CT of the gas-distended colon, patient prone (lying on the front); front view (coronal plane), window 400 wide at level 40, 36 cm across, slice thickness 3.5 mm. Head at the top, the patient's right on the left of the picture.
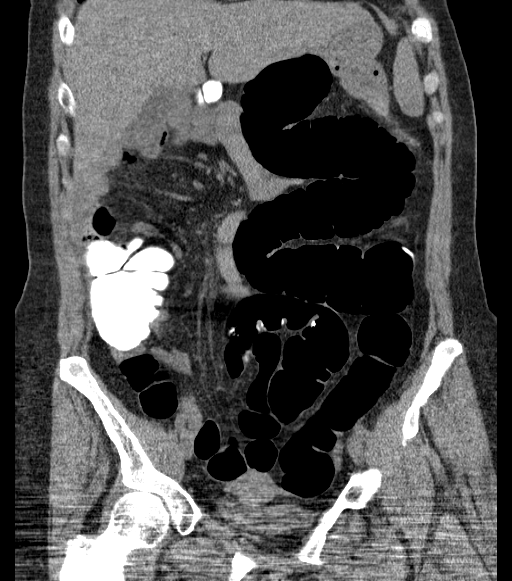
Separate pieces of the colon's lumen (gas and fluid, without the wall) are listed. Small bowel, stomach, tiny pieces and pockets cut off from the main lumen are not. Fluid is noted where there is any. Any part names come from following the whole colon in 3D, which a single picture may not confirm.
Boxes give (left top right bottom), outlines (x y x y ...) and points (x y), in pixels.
The open lumen of the colon shows in 8 places.
1. Cecum, on the patient's right: (87 242 172 346); 4.5 cm wide; fluid-filled, almost no gas, tagged bright, near 740 HU.
2. Transverse colon, on the patient's right: (198 82 220 101); 1.2 cm wide; fluid-filled, almost no gas, tagged bright, near 1670 HU.
3. Transverse colon, on the patient's left: outline (305 56 326 66 328 88 308 113 277 130 307 122 310 131 313 123 329 118 369 121 409 153 412 167 405 172 413 182 406 196 398 196 400 210 381 216 379 225 363 232 356 225 357 233 341 235 332 222 331 235 315 238 298 230 296 237 279 237 264 257 332 246 357 249 363 262 369 250 393 244 410 263 411 297 396 311 364 313 360 301 358 311 349 312 328 303 327 292 315 300 261 289 237 262 237 234 257 208 306 192 316 182 338 180 344 186 344 180 362 179 342 171 277 173 254 154 242 122 249 116 243 105 247 84 261 92 267 81 258 77 265 69); 3.9 cm wide.
4. Sigmoid colon, near the midline: outline (264 296 288 297 300 302 304 307 312 305 319 308 297 326 289 324 288 317 284 315 281 316 283 322 273 328 266 328 259 321 258 328 257 326 241 339 244 330 239 332 236 330 238 327 241 329 243 324 239 325 239 322 235 322 236 318 248 301); 2.0 cm wide; gas-filled; some tagged residue lies along the wall.
5. Sigmoid colon, on the patient's left: outline (323 309 329 310 341 324 346 334 347 354 338 369 322 367 328 374 326 378 315 375 313 379 321 389 307 406 291 419 283 420 271 404 272 381 275 375 285 371 287 343 294 338 305 342 308 339 303 333 315 328); 2.9 cm wide.
6. Sigmoid colon, on the patient's left: (281 420 334 495); 2.8 cm wide.
7. Sigmoid colon near the descending colon, on the patient's left: outline (358 359 392 369 385 386 376 393 372 403 355 415 348 427 337 429 332 427 321 413 332 393 345 377 351 375 352 367); 2.5 cm wide.
8. Junction of the sigmoid and descending colon, on the patient's left: (359 314 410 364); 2.9 cm wide.